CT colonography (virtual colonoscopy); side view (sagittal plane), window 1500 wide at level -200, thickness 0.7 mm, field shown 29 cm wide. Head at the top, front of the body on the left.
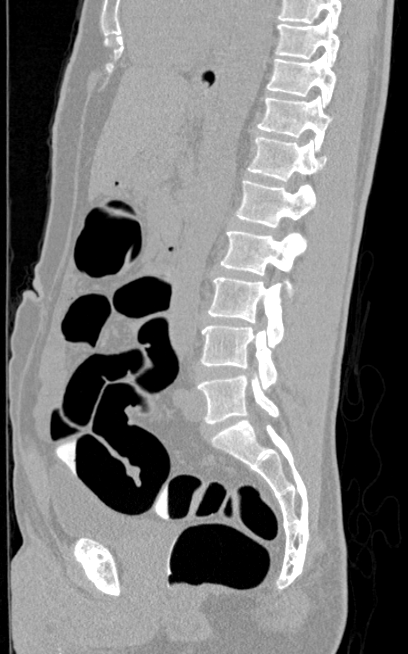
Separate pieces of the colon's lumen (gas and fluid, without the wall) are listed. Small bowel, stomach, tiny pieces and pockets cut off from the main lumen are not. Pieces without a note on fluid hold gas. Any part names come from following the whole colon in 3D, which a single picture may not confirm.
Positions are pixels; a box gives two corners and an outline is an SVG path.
The fluid lies against the front wall of the bowel, so the patient is prone (face down).
The plane lies 1 cm left of the midline. The open lumen of the colon shows in 7 places.
Colonic loop at outline M115 383L128 384L141 400L123 408L126 423L152 434L165 449L169 461L167 476L151 505L139 513L113 509L55 453L63 442L89 434L124 466L126 476L137 488L142 485L140 467L93 431L104 390Z: 2.8 cm wide, fluid fills about 5%, tagged (540 HU), up to 16 mm deep, fluid at x1=55 y1=439 x2=77 y2=471. Colonic loop at x1=74 y1=208 x2=140 y2=277: 3.5 cm wide. Colonic loop at x1=109 y1=201 x2=131 y2=211: 0.4 cm wide. Colonic loop at outline M179 475H189L190 477L196 478L200 484L192 491L187 512L183 517L173 518L172 515L171 517L164 518L155 511L154 506L164 488L168 489L171 480Z: 2.1 cm wide, about 25% fluid, contrast-tagged, about 660 HU, up to 12 mm deep, fluid at x1=154 y1=488 x2=170 y2=518. Rectum at x1=169 y1=524 x2=269 y2=588: 4.1 cm wide, gas-filled; some tagged residue lies along the wall. Colonic loop at outline M211 483H217L218 485H220L225 490V494L216 511L208 514L198 515L196 513L199 509V506L202 502L207 489L209 486L212 485Z: 1.3 cm wide. Colonic loop at outline M242 487H251L257 491L261 501L273 513L276 521V534L273 538L268 539L256 534L244 523L241 517L242 496L239 490Z: 2.0 cm wide.